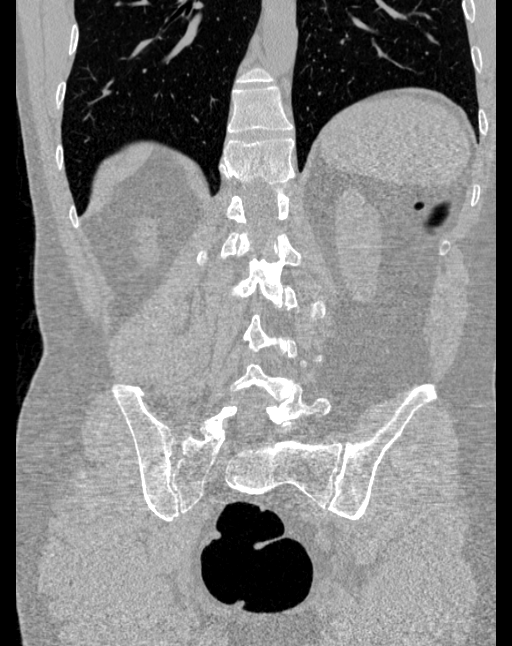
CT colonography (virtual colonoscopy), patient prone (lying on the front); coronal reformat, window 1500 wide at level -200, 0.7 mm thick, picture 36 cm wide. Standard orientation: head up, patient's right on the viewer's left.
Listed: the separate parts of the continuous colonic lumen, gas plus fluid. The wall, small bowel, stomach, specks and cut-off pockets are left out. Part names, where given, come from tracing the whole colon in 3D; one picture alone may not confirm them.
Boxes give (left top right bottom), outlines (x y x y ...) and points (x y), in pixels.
Colon lumen: 2 pieces.
1. Loop of colon, across the midline: (201 502 311 612); 4.5 cm wide; no fluid.
2. Loop of colon, on the patient's left: (429 206 444 224); 0.6 cm wide; no fluid.